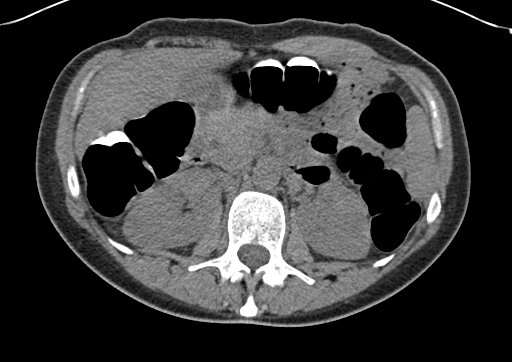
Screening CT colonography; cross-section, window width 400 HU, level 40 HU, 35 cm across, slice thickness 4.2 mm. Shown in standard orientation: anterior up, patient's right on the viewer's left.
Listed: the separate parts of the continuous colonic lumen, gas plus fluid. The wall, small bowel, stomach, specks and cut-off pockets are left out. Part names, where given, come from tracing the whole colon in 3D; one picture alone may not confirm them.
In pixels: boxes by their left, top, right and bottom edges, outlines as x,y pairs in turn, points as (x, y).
Position: prone, as the fluid layers on the anterior side.
Level: about 9 cm above the top of the iliac crests. 8 separate pieces of colon lumen.
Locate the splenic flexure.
On the patient's left, (l=361, t=95, r=404, b=145), 2.6 cm wide, no fluid.
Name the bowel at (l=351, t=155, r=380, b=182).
Descending colon, 1.2 cm wide, gas only.
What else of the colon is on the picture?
Hepatic flexure, on the patient's right, outline (112,132,125,135,133,155,152,180,140,189,132,178,130,185,134,193,117,212,107,214,98,210,90,200,84,159,92,142), 3.5 cm wide, fluid fills about 10%, contrast-tagged, about 700 HU, up to 12 mm deep, fluid at (l=91, t=132, r=128, b=148).
Transverse colon running into the hepatic flexure, on the patient's right, outline (172,103,183,103,189,107,192,125,181,154,172,155,177,161,176,167,159,176,126,127), 3.2 cm wide, gas-filled, no fluid.
Transverse colon, on the patient's left, (l=252, t=58, r=331, b=109), 2.2 cm wide, about 15% fluid, tagged (670 HU), up to 8 mm deep, fluid at (l=285, t=58, r=317, b=69) and (l=256, t=61, r=282, b=69).
Descending colon, on the patient's left, (l=341, t=149, r=357, b=168), 0.9 cm wide, no fluid.
Descending colon, on the patient's left, outline (385,171,391,171,398,177,408,198,371,213,370,205,363,195,362,187), 2.2 cm wide, gas-filled, no fluid.
Descending colon, on the patient's left, outline (413,205,418,207,418,215,408,227,402,239,390,249,379,247,372,234,373,220,395,210), 2.2 cm wide, gas only.
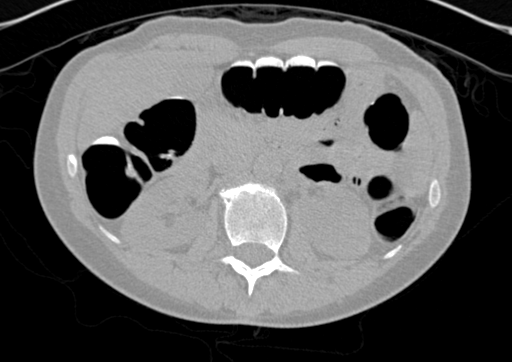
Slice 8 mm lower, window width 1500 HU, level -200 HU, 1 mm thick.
7 separate pieces of colon lumen.
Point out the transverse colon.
Transverse colon running into the hepatic flexure, on the patient's right, outline (164,100,190,102,194,112,194,132,182,154,176,155,177,151,173,148,158,153,160,159,171,161,169,166,155,170,148,156,128,140,124,130,131,122,143,126,145,121,140,117,142,112), 3.3 cm wide, gas-filled; some tagged residue lies along the wall; near the midline, (l=222, t=55, r=344, b=118), 3.9 cm wide, 15% of it is fluid, contrast-tagged, about 580 HU, fluid at (l=233, t=55, r=336, b=70).
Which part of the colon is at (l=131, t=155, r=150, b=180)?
Hepatic flexure, 0.7 cm wide, no fluid.
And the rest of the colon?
Hepatic flexure, on the patient's right, (l=82, t=137, r=140, b=217), 3.0 cm wide, 5% of it is fluid, tagged (780 HU), up to 8 mm deep, fluid at (l=92, t=137, r=119, b=147).
Splenic flexure, on the patient's left, (l=364, t=94, r=407, b=149), 2.7 cm wide, filled with gas.
Descending colon, on the patient's left, (l=368, t=177, r=391, b=198), 1.4 cm wide, gas-filled, no fluid.
Descending colon, on the patient's left, (l=375, t=207, r=413, b=239), 1.8 cm wide, filled with gas.
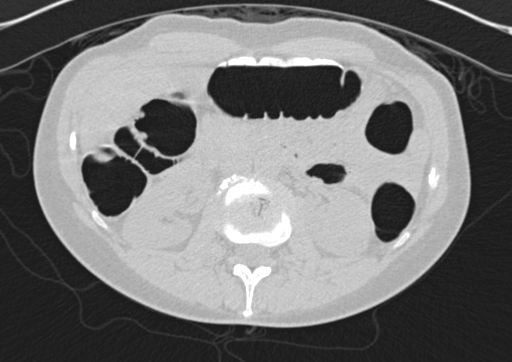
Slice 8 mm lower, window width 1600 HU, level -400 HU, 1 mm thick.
5 separate pieces of colon lumen.
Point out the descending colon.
On the patient's left, (l=372, t=183, r=413, b=241), 2.8 cm wide, no fluid.
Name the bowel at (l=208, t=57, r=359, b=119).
Transverse colon, 4.0 cm wide, fluid fills about 10%, contrast-tagged, about 600 HU, up to 8 mm deep, fluid at (l=219, t=57, r=338, b=67).
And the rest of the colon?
Ascending colon near the hepatic flexure, on the patient's right, (l=82, t=156, r=145, b=215), 3.1 cm wide, gas only.
Transverse colon near the hepatic flexure, on the patient's right, (l=135, t=100, r=195, b=155), 3.2 cm wide, gas-filled, no fluid.
Transverse colon near the splenic flexure, on the patient's left, (l=366, t=102, r=411, b=153), 2.9 cm wide, no fluid.